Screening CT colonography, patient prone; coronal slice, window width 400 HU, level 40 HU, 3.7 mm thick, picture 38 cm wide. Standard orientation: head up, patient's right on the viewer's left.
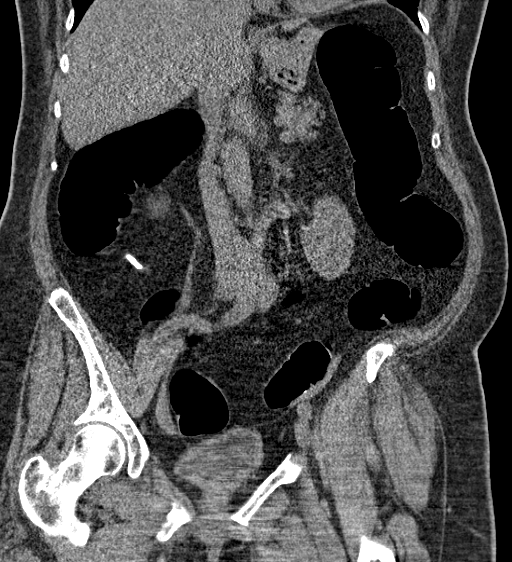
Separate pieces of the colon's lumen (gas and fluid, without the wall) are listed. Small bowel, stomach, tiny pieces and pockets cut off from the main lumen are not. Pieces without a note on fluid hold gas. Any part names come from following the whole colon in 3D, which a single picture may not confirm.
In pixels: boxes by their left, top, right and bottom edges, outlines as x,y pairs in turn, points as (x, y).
Colon lumen: 5 pieces.
| Part | Side | Place | Width |
| --- | --- | --- | --- |
| loop of colon | on the patient's right | outline (173,111,185,112,192,118,199,136,195,146,185,150,183,156,152,181,131,179,132,190,121,192,127,197,126,212,116,217,110,242,84,254,73,249,63,231,61,219,69,217,60,210,60,195,77,154,107,136) | 4.5 cm |
| loop of colon | on the patient's right | (l=171, t=372, r=227, b=434) | 3.1 cm |
| loop of colon | near the midline | outline (307,343,319,344,327,354,319,377,314,381,309,380,300,393,288,398,287,404,269,404,266,392,271,382,286,362,292,361,292,355) | 2.4 cm |
| loop of colon | on the patient's left | outline (341,27,362,29,387,43,393,52,392,64,374,64,369,69,396,71,399,94,396,103,386,109,399,108,404,112,418,154,419,173,413,185,406,186,411,191,400,195,397,202,402,204,414,195,422,197,455,222,460,243,446,263,427,267,420,259,415,263,406,260,394,242,389,244,375,231,360,203,354,166,359,160,318,63,323,37) | 4.5 cm |
| loop of colon | on the patient's left | (l=349, t=280, r=416, b=327) | 2.3 cm |